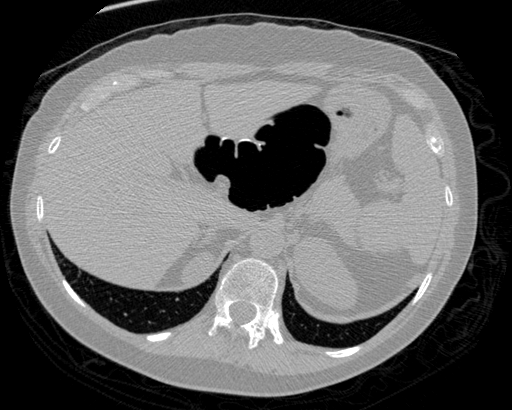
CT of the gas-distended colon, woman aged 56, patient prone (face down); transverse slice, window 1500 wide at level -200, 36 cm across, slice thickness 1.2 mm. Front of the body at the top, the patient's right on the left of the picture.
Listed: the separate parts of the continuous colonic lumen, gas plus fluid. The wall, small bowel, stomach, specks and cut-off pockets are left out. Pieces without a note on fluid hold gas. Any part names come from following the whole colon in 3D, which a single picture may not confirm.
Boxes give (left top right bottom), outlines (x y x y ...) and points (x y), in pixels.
The slice lies about 16 cm above the iliac crests. The open lumen of the colon shows in one place.
1. Transverse colon, across the midline: outline (301 105 321 111 330 127 325 145 313 143 324 153 323 166 315 180 298 196 294 194 292 200 248 210 229 199 231 182 226 175 217 173 212 181 207 180 195 165 196 152 206 145 208 136 218 137 220 147 225 140 232 141 235 159 242 139 248 139 260 152 266 142 256 138 258 131 266 125 273 126 278 114); 4.2 cm wide.
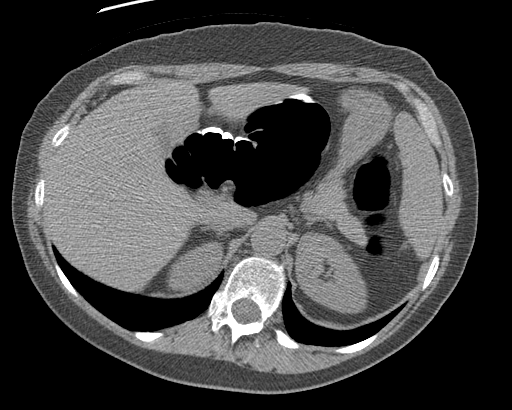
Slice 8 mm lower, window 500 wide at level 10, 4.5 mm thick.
2 separate pieces of colon lumen.
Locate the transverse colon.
Across the midline, outline (298 94 306 95 325 112 328 133 315 167 291 191 247 205 238 200 238 186 232 178 224 178 212 187 204 174 196 181 177 180 169 174 168 162 177 170 180 168 174 153 182 148 191 158 193 154 186 141 207 128 244 138 256 150 259 141 249 135 266 128 257 126 247 131 252 116), 4.3 cm wide, about 5% fluid, tagged bright, near 1050 HU, fluid at (290 94 315 104) and (196 127 245 143); left colic (splenic) flexure running into the transverse colon, on the patient's left, (355 164 387 208), 2.1 cm wide.
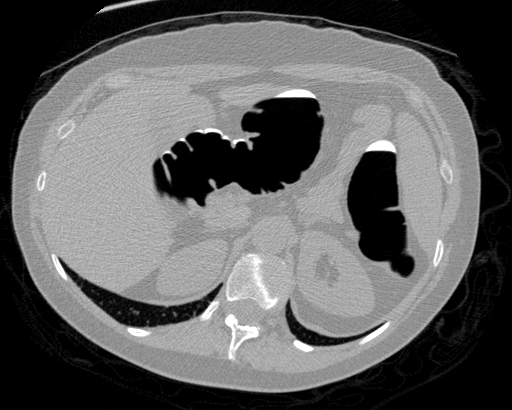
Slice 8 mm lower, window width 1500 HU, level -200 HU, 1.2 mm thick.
Colon lumen: 2 pieces.
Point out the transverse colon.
Across the midline, outline (289 90 313 94 322 118 318 150 296 180 253 193 237 181 217 187 210 177 213 189 203 205 159 189 154 164 159 159 170 184 163 156 176 160 177 142 192 152 187 136 215 128 232 149 242 139 251 151 250 138 261 133 243 129 244 115 260 114 264 109 256 104), 4.2 cm wide, fluid fills about 5%, tagged bright, near 1080 HU, up to 6 mm deep, fluid at (272 90 314 98) and (195 128 228 140); left colic (splenic) flexure running into the transverse colon, on the patient's left, outline (381 140 394 148 397 192 397 204 383 210 399 211 403 217 404 247 400 253 413 262 407 275 393 269 388 259 375 260 364 254 359 245 361 232 348 206 354 171 365 150), 3.3 cm wide, 5% of it is fluid, tagged (1160 HU), up to 10 mm deep, fluid at (365 140 394 153).